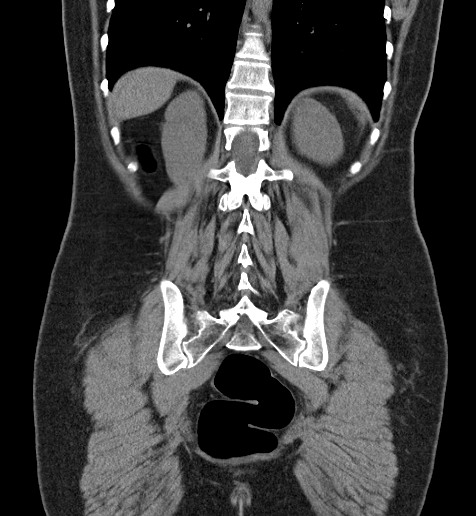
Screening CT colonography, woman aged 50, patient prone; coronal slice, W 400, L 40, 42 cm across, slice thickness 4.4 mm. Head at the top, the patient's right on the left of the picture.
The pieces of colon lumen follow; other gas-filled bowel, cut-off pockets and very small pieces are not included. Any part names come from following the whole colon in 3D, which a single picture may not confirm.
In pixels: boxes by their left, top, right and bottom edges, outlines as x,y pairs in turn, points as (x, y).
The open lumen of the colon shows in one place.
1. Rectum near the sigmoid colon, across the midline: (l=200, t=356, r=292, b=456); 4.1 cm wide; gas-filled, no fluid.